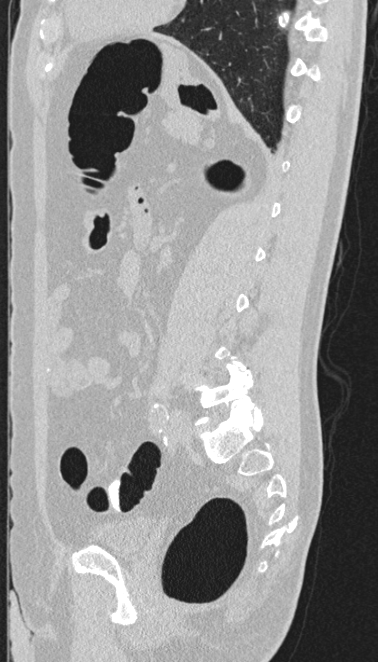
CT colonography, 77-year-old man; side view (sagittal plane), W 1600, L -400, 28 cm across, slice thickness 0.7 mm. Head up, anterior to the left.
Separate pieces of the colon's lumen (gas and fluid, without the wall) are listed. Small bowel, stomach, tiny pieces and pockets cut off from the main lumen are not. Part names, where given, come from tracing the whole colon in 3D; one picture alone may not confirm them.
In pixels: boxes by their left, top, right and bottom edges, outlines as x,y pairs in turn, points as (x, y).
The fluid lies against the anterior wall of the bowel, so the patient is prone (face down).
The plane lies 3 cm left of the midline. The open lumen of the colon shows in 7 places.
Loop of colon at (l=61, t=447, r=86, b=487): 1.9 cm wide, filled with gas. Loop of colon at outline (134,40,146,40,156,46,161,58,159,82,151,92,148,86,140,89,146,97,141,109,134,113,121,109,116,112,133,122,133,131,127,147,113,154,110,175,106,179,87,175,99,170,79,167,69,150,73,99,88,68,105,46): 4.1 cm wide, gas-filled, no fluid. Loop of colon at (l=83, t=178, r=102, b=187): 0.5 cm wide, gas-filled, no fluid. Loop of colon at (l=87, t=487, r=107, b=510): 1.4 cm wide, gas only. Loop of colon at outline (145,442,150,442,157,447,160,456,159,466,154,469,155,473,150,487,147,490,144,489,138,503,126,511,117,509,109,499,108,488,120,474,126,473,132,476,129,464,139,447): 2.3 cm wide, 15% of it is fluid, tagged (750 HU), up to 10 mm deep, fluid at (l=108, t=475, r=121, b=509). Loop of colon at (l=162, t=498, r=246, b=602): 5.4 cm wide, gas-filled, no fluid. Loop of colon at (l=207, t=161, r=243, b=190): 2.1 cm wide, filled with gas.